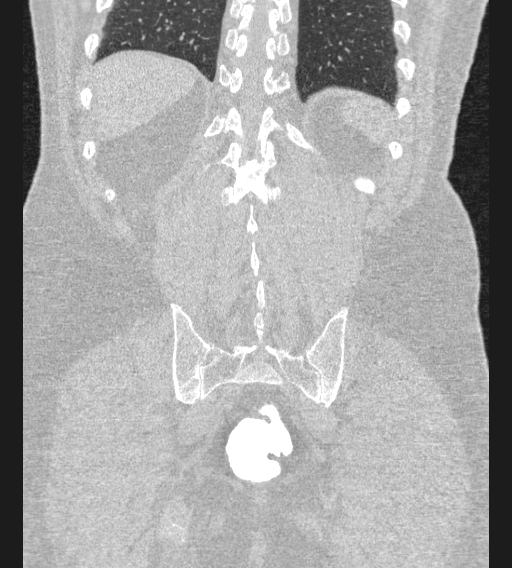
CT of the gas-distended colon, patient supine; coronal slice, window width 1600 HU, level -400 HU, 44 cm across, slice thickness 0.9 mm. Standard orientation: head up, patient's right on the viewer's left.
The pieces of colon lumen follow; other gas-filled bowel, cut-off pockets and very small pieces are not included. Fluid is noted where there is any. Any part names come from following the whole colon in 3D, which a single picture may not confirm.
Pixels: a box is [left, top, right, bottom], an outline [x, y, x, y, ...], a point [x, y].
One piece of colon lumen.
1. Colon, near the midline: outline [264, 405, 276, 408, 288, 434, 291, 450, 287, 454, 268, 452, 266, 457, 276, 462, 280, 470, 270, 479, 253, 482, 234, 473, 226, 446, 232, 431, 244, 419, 266, 425, 271, 423, 269, 416, 259, 412]; 3.5 cm wide; fluid-filled, almost no gas, tagged bright, near 900 HU.